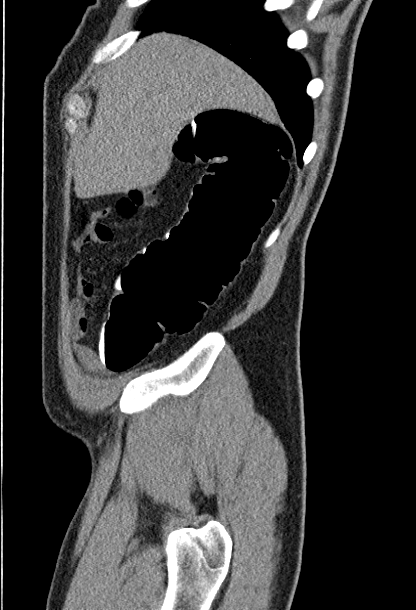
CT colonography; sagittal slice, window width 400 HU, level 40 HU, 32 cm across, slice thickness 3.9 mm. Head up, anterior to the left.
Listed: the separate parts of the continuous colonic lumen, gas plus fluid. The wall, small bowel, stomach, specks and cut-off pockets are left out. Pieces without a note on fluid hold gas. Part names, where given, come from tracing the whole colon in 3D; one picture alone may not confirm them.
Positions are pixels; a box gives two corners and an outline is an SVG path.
Position: prone (face down), as the fluid layers on the anterior side.
The plane lies 13 cm right of the midline. Colon lumen: 3 pieces.
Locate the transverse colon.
x1=120 y1=202 x2=132 y2=213, 0.8 cm wide; transverse colon running into the right colic (hepatic) flexure, outline M187 127H189L188 145L193 157L191 160L187 157H179L176 153L175 148L176 146L178 147L181 145L182 141L179 139V136Z, 0.9 cm wide.
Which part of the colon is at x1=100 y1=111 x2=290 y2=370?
Stretch from the right colic (hepatic) flexure to the cecum, 5.6 cm wide, a little fluid, tagged bright, near 490 HU, up to 5 mm deep, fluid at x1=116 y1=277 x2=124 y2=291 and x1=100 y1=329 x2=105 y2=361.